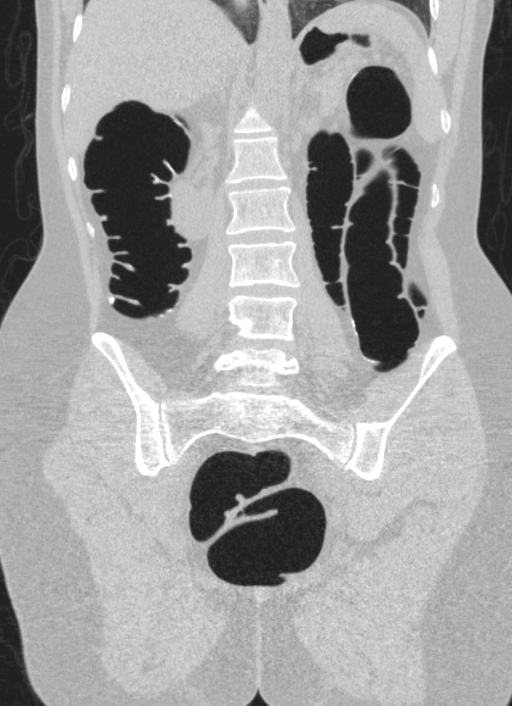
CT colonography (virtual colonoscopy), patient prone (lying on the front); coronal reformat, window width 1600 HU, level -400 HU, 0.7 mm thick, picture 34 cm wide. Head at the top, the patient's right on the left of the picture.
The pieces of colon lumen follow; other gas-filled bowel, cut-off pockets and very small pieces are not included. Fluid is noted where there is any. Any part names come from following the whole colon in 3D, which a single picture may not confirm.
In pixels: boxes by their left, top, right and bottom edges, outlines as x,y pairs in turn, points as (x, y).
The open lumen of the colon shows in 5 places.
1. Stretch from the hepatic flexure to the cecum-ascending junction, on the patient's right: (l=85, t=101, r=190, b=317); 4.3 cm wide; gas-filled; some tagged residue lies along the wall.
2. Sigmoid colon near the rectum, near the midline: outline (221,452,251,457,260,452,280,452,288,460,287,475,250,496,237,492,233,497,237,504,223,511,221,525,210,536,198,539,190,526,191,490,199,469,208,458); 2.9 cm wide.
3. Rectum, near the midline: (l=208, t=488, r=324, b=584); 4.0 cm wide.
4. Descending colon, on the patient's left: outline (382,174,390,191,384,240,391,254,388,264,400,274,401,290,396,298,407,302,418,330,404,359,386,370,379,370,382,362,361,349,349,297,350,265,345,251,348,229,354,225,350,220,352,207); 3.9 cm wide.
5. Descending colon running into the splenic flexure, on the patient's left: (l=347, t=67, r=409, b=137); 3.9 cm wide.